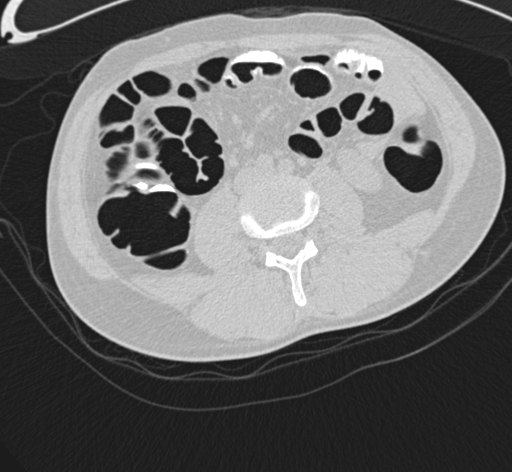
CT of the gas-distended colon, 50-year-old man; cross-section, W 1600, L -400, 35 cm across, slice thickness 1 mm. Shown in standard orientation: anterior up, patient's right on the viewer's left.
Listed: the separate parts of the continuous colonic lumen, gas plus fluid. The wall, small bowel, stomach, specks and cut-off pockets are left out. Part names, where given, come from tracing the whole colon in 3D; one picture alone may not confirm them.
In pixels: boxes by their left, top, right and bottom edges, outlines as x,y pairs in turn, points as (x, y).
The fluid lies against the front wall of the bowel, so the patient is prone (face down).
Level: at the top of the iliac crests. The open lumen of the colon shows in 5 places.
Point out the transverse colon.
On the patient's right, (l=108, t=153, r=124, b=176), 0.8 cm wide, no fluid.
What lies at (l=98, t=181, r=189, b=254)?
Ascending colon, 3.5 cm wide, 5% of it is fluid, contrast-tagged, about 900 HU, up to 10 mm deep, fluid at (l=136, t=181, r=173, b=194).
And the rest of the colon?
Ascending colon, on the patient's right, outline (179,250,182,250,184,252,184,257,183,260,174,267,161,268,146,262,148,259,173,253), 1.0 cm wide, gas only.
Descending colon near the sigmoid colon, on the patient's left, (l=384, t=142, r=441, b=191), 2.4 cm wide, gas only.
Sigmoid-descending junction, on the patient's left, (l=404, t=128, r=415, b=141), 0.8 cm wide, no fluid.
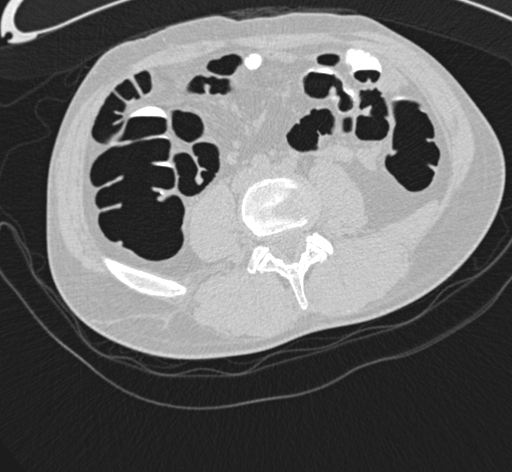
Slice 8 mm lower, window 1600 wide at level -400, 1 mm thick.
3 separate pieces of colon lumen.
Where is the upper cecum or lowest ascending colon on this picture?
Ascending colon near the cecum, on the patient's right, (l=91, t=139, r=183, b=259), 3.8 cm wide, gas, with bright residue at its wall; on the patient's right, (l=121, t=107, r=165, b=140), 1.9 cm wide, about 25% fluid, contrast-tagged, about 1030 HU, up to 8 mm deep, fluid at (l=132, t=107, r=165, b=118).
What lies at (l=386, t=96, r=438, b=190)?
Sigmoid-descending junction, 2.4 cm wide, under 5% fluid, tagged (250 HU), up to 4 mm deep, fluid at (l=396, t=96, r=405, b=101).
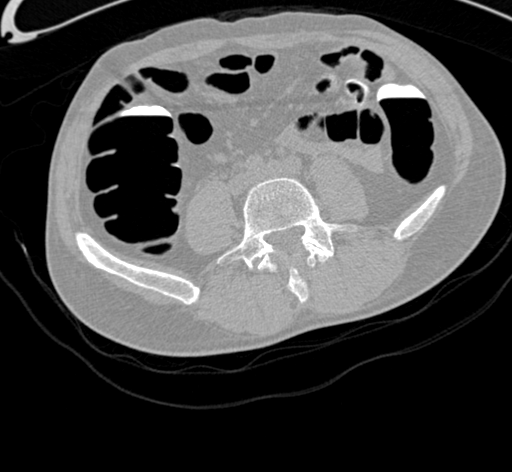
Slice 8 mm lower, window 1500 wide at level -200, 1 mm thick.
The open lumen of the colon shows in 3 places.
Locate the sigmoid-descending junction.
On the patient's left, (l=378, t=84, r=432, b=182), 2.9 cm wide, about 15% fluid, contrast-tagged, about 920 HU, up to 12 mm deep, fluid at (l=378, t=84, r=424, b=101).
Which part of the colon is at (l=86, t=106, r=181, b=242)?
Ascending colon near the cecum, 3.9 cm wide, about 5% fluid, tagged (1020 HU), up to 8 mm deep, fluid at (l=121, t=106, r=169, b=117).
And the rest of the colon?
Ascending colon, on the patient's right, (l=144, t=244, r=169, b=253), 0.5 cm wide, no fluid.